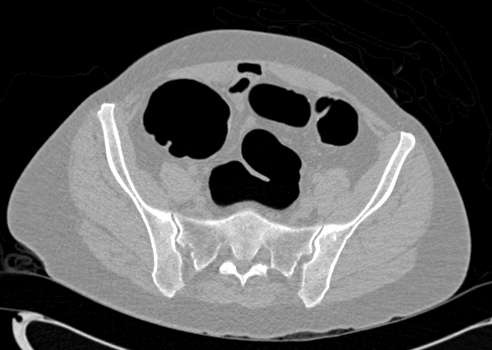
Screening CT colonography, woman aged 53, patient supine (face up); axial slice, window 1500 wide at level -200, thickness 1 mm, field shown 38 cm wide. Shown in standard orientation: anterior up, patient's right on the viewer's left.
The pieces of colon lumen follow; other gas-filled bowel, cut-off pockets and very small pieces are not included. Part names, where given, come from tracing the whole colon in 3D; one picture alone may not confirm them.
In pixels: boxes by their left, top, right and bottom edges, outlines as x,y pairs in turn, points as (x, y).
The slice lies about 5 cm below the iliac crests. The open lumen of the colon shows in 4 places.
1. Cecum, on the patient's right: (l=144, t=79, r=229, b=158); 5.1 cm wide; gas-filled, no fluid.
2. Sigmoid colon near the rectum, near the midline: (l=209, t=130, r=300, b=208); 3.0 cm wide; no fluid.
3. Sigmoid colon, on the patient's left: (l=249, t=84, r=309, b=126); 2.6 cm wide; no fluid.
4. Sigmoid colon, on the patient's left: (l=316, t=98, r=357, b=144); 2.8 cm wide; gas-filled, no fluid.
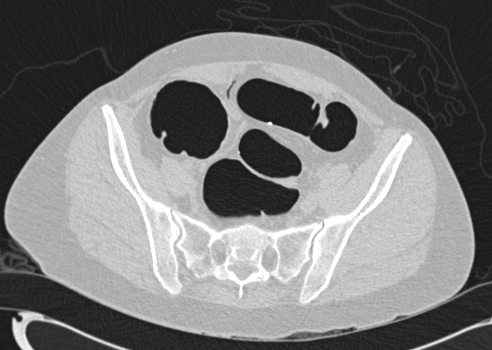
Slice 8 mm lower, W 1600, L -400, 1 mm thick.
4 separate pieces of colon lumen.
1. Cecum, on the patient's right: (l=151, t=81, r=227, b=157); 4.8 cm wide; gas only.
2. Sigmoid colon near the rectum, across the midline: (l=204, t=159, r=298, b=216); 4.1 cm wide; gas-filled, no fluid.
3. Sigmoid colon, on the patient's left: outline (253,79,275,83,310,97,313,100,310,108,313,110,317,104,319,108,313,129,318,124,323,129,328,125,326,107,330,103,345,105,356,120,353,137,341,149,327,150,309,135,246,113,237,96,240,88); 3.0 cm wide; gas only.
4. Sigmoid colon, near the midline: (l=239, t=129, r=300, b=176); 2.7 cm wide; gas only.
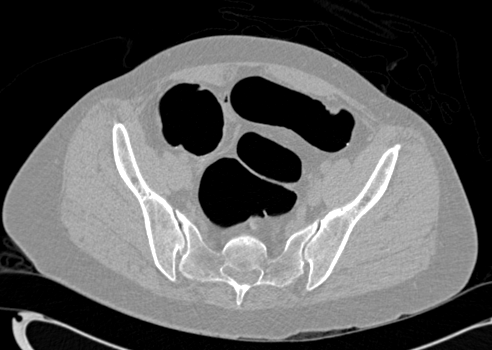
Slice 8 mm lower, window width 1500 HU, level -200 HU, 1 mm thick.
4 separate pieces of colon lumen.
1. Cecum, on the patient's right: (l=160, t=84, r=222, b=155); 4.4 cm wide; filled with gas.
2. Sigmoid colon near the rectum, across the midline: outline (222,158,235,159,261,180,293,192,296,198,290,209,268,214,263,208,263,216,251,214,228,226,212,221,201,206,199,188,205,170); 4.6 cm wide; no fluid.
3. Sigmoid colon, on the patient's left: outline (249,77,260,77,316,100,330,115,341,110,348,112,353,119,348,141,341,148,328,151,291,128,241,116,231,103,231,92,239,81); 3.4 cm wide; filled with gas.
4. Sigmoid colon, near the midline: (l=237, t=132, r=300, b=181); 2.7 cm wide; filled with gas.